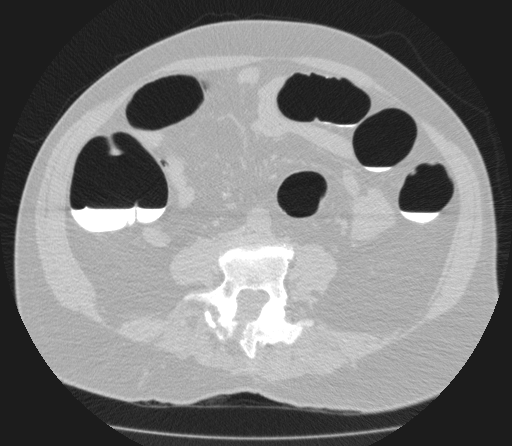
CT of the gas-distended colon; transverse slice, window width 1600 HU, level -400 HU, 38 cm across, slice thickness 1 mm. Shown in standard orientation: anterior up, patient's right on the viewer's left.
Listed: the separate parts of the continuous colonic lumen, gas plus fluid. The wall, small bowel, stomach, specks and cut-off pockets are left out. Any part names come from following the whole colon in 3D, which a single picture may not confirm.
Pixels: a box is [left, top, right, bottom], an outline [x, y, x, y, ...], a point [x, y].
Position: supine, as the fluid layers on the posterior side.
Level: at the iliac crests. The open lumen of the colon shows in 6 places.
1. Ascending colon, on the patient's right: [71, 133, 167, 231]; 5.5 cm wide; 25% of it is fluid, tagged bright, near 1150 HU, up to 21 mm deep, fluid at [72, 204, 163, 231].
2. Transverse colon, on the patient's right: [126, 76, 202, 129]; 3.4 cm wide; gas only.
3. Sigmoid colon, on the patient's left: [278, 73, 369, 123]; 3.2 cm wide; gas, with bright residue at its wall.
4. Sigmoid colon, on the patient's left: [278, 172, 325, 216]; 3.0 cm wide; filled with gas.
5. Sigmoid-descending junction, on the patient's left: [353, 109, 416, 171]; 3.9 cm wide; 5% of it is fluid, contrast-tagged, about 880 HU, up to 4 mm deep, fluid at [365, 166, 390, 171].
6. Descending colon, on the patient's left: [399, 164, 452, 223]; 3.3 cm wide; fluid fills about 15%, contrast-tagged, about 1130 HU, up to 10 mm deep, fluid at [402, 210, 437, 223].
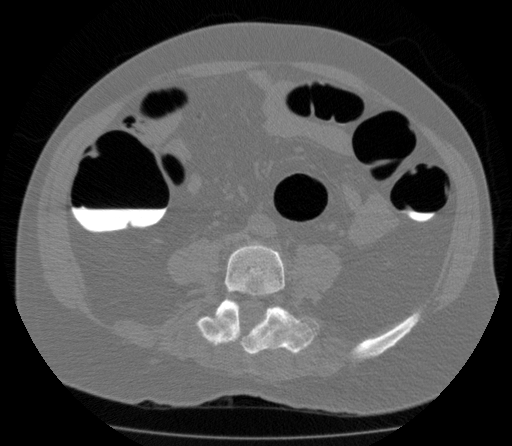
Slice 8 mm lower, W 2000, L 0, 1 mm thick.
The open lumen of the colon shows in 7 places.
1. Ascending colon, on the patient's right: [72, 131, 168, 232]; 5.8 cm wide; fluid fills about 25%, tagged bright, near 1140 HU, up to 22 mm deep, fluid at [73, 204, 164, 232].
2. Transverse colon, on the patient's right: [143, 89, 184, 116]; 1.8 cm wide; gas-filled, no fluid.
3. Ascending colon near the cecum, on the patient's right: outline [167, 155, 173, 157, 182, 169, 181, 181, 177, 183, 172, 179, 163, 163, 163, 159]; 1.0 cm wide; gas-filled, no fluid.
4. Sigmoid colon, on the patient's left: [274, 174, 326, 220]; 3.3 cm wide; gas only.
5. Sigmoid colon, on the patient's left: [287, 84, 362, 122]; 2.1 cm wide; no fluid.
6. Sigmoid-descending junction, on the patient's left: outline [390, 111, 406, 119, 406, 125, 414, 135, 415, 142, 411, 151, 398, 160, 389, 175, 377, 178, 373, 175, 374, 169, 394, 163, 398, 159, 378, 158, 364, 162, 355, 153, 353, 137, 363, 122]; 3.4 cm wide; gas-filled, no fluid.
7. Sigmoid-descending junction, on the patient's left: [391, 164, 448, 221]; 3.3 cm wide; fluid fills about 15%, contrast-tagged, about 1020 HU, up to 11 mm deep, fluid at [398, 207, 433, 221].
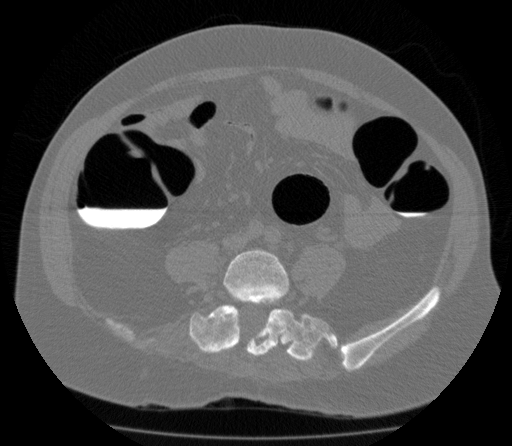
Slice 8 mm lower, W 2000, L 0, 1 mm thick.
Colon lumen: 4 pieces.
1. Ascending colon, on the patient's right: [77, 131, 193, 229]; 5.5 cm wide; 20% of it is fluid, contrast-tagged, about 1160 HU, up to 19 mm deep, fluid at [79, 204, 165, 229].
2. Sigmoid colon, on the patient's left: [272, 174, 329, 224]; 3.6 cm wide; gas only.
3. Sigmoid-descending junction, on the patient's left: [353, 117, 416, 186]; 3.9 cm wide; gas only.
4. Sigmoid-descending junction, on the patient's left: outline [419, 161, 423, 163, 424, 170, 428, 171, 432, 167, 441, 175, 447, 186, 447, 199, 440, 207, 429, 210, 425, 215, 405, 217, 391, 206, 395, 200, 394, 190, 390, 191, 387, 198, 385, 192, 391, 184, 398, 182, 409, 171, 411, 164]; 3.3 cm wide; 10% of it is fluid, tagged bright, near 710 HU, up to 5 mm deep, fluid at [397, 211, 428, 217].